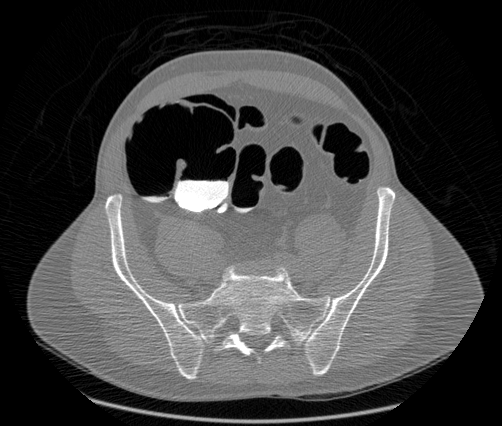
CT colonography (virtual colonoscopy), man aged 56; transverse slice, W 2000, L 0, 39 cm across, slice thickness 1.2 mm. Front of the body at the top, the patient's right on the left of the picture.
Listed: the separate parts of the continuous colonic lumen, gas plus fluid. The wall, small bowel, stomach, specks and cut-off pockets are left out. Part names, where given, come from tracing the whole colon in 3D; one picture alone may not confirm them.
In pixels: boxes by their left, top, right and bottom edges, outlines as x,y pairs in turn, points as (x, y).
The fluid lies against the posterior wall of the bowel, so the patient is supine (face up).
Level: about 5 cm below the top of the iliac crests. Colon lumen: 5 pieces.
1. Stretch from the ascending colon to the cecum, on the patient's right: (l=126, t=104, r=235, b=212); 4.2 cm wide; 20% of it is fluid, contrast-tagged, about 1160 HU, up to 27 mm deep, fluid at (l=178, t=178, r=227, b=212) and (l=140, t=193, r=168, b=201).
2. Sigmoid colon, near the midline: (l=232, t=145, r=265, b=212); 2.0 cm wide; fluid fills about 5%, tagged bright, near 660 HU, up to 5 mm deep, fluid at (l=235, t=206, r=251, b=212).
3. Sigmoid colon, on the patient's left: (l=270, t=147, r=302, b=190); 2.3 cm wide; gas-filled, no fluid.
4. Sigmoid colon, on the patient's left: (l=314, t=125, r=321, b=141); 0.6 cm wide; gas-filled, no fluid.
5. Sigmoid colon near the descending colon, on the patient's left: outline (339,123,360,139,360,143,353,151,357,153,365,152,368,159,367,173,358,178,356,182,350,182,348,176,339,176,336,173,334,168,335,154,323,148,328,127); 2.2 cm wide; gas only.